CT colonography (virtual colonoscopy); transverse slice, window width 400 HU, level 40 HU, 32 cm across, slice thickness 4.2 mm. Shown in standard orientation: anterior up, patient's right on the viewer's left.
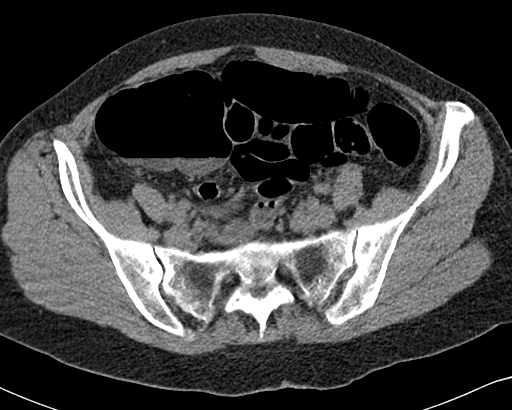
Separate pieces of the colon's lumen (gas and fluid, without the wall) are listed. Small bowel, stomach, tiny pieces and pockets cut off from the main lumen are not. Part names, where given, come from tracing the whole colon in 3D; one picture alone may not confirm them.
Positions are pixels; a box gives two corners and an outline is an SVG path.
Position: supine, as the fluid layers on the posterior side.
Height: about 7 cm below the iliac crests. 3 separate pieces of colon lumen.
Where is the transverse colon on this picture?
Near the midline, x1=225 y1=63 x2=348 y2=120, 3.0 cm wide, gas only.
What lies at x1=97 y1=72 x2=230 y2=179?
Cecum near the ascending colon, 5.3 cm wide, 15% of it is fluid, not tagged, about 10 HU, up to 16 mm deep, fluid at x1=122 y1=154 x2=227 y2=179.
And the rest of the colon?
Sigmoid colon near the descending colon, on the patient's left, x1=371 y1=107 x2=417 y2=161, 2.4 cm wide, no fluid.